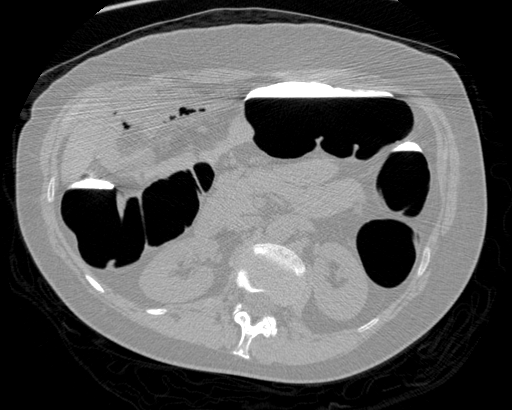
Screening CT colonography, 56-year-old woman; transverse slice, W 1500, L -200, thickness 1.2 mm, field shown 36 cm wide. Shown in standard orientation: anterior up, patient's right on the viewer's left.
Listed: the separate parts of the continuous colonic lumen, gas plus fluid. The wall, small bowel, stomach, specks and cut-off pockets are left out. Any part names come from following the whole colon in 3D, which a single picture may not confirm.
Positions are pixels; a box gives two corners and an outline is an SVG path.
Position: prone (face down), as the fluid layers on the anterior side.
Level: about 10 cm above the iliac crests. Colon lumen: 5 pieces.
Right colic (hepatic) flexure running into the ascending colon, on the patient's right, at outline M181 171H189L194 179L198 208L180 233L157 245L149 244L145 233L138 258L120 266L115 265V258L98 267L82 257L77 236L62 215V200L68 186L90 178L109 182L111 190L115 189L120 221L129 199L136 198L144 229L143 192L153 183L168 180Z: 3.8 cm wide, 5% of it is fluid, tagged (2140 HU), up to 10 mm deep, fluid at x1=67 y1=178 x2=112 y2=191. Transverse colon near the right colic (hepatic) flexure, on the patient's right, at x1=194 y1=163 x2=213 y2=190: 1.1 cm wide, no fluid. Transverse colon, on the patient's left, at x1=245 y1=82 x2=412 y2=158: 4.9 cm wide, fluid fills about 20%, tagged bright, near 1070 HU, up to 13 mm deep, fluid at x1=246 y1=82 x2=392 y2=100. Descending colon near the left colic (splenic) flexure, on the patient's left, at x1=357 y1=220 x2=414 y2=286: 3.8 cm wide, no fluid. Transverse colon, on the patient's left, at x1=377 y1=142 x2=429 y2=215: 3.4 cm wide, 5% of it is fluid, tagged (1640 HU), up to 8 mm deep, fluid at x1=395 y1=142 x2=420 y2=152.